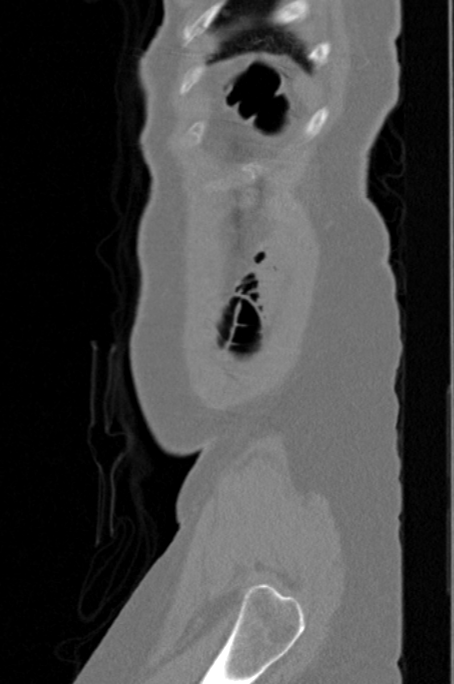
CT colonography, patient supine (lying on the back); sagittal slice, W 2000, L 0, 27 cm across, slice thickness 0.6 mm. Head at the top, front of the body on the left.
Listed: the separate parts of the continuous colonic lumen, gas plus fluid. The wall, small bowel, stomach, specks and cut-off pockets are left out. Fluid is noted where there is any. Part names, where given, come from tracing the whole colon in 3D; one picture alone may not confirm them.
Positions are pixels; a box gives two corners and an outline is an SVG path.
The plane lies 13 cm left of the midline. Colon lumen: one piece.
Descending colon running into the splenic flexure at outline M255 63L273 70L279 81L283 82L282 86H277L273 96H282L286 108L282 123L273 131L263 130L256 125L255 112L245 118L239 110L240 100L232 104L227 100L237 79Z: 2.2 cm wide.